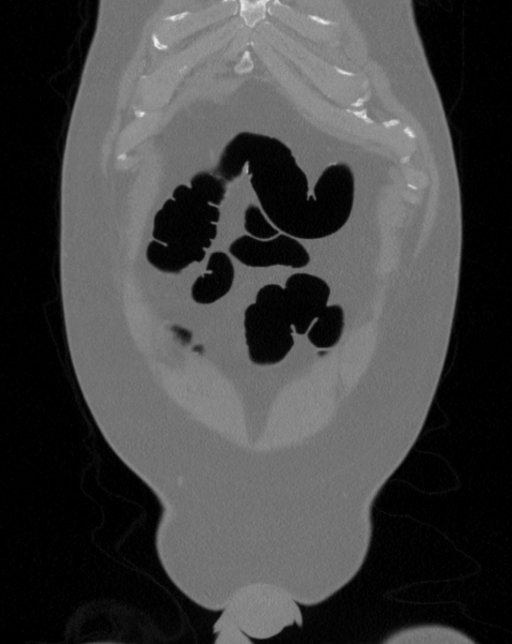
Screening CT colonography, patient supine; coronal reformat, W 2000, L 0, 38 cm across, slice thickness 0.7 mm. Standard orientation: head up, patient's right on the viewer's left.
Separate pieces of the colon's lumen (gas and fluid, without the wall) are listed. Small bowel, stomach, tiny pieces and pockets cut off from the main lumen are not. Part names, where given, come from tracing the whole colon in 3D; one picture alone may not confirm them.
Pixels: a box is [left, top, right, bottom], an outline [x, y, x, y, ...], a point [x, y].
3 separate pieces of colon lumen.
Transverse colon, on the patient's right, at outline [204, 175, 219, 181, 222, 189, 217, 203, 206, 201, 218, 213, 217, 220, 209, 222, 215, 226, 214, 236, 208, 239, 207, 247, 202, 246, 204, 253, 199, 260, 193, 259, 174, 270, 155, 265, 148, 256, 150, 244, 153, 241, 165, 248, 168, 245, 154, 236, 157, 213, 168, 200, 176, 199, 174, 193, 179, 186, 191, 189, 192, 181]: 3.8 cm wide, no fluid. Transverse colon, near the midline, at outline [242, 134, 275, 139, 289, 150, 304, 175, 307, 200, 311, 196, 317, 199, 315, 188, 326, 170, 344, 167, 352, 182, 351, 204, 344, 222, 333, 232, 318, 237, 295, 236, 273, 222, 253, 187, 248, 160, 235, 175, 227, 178, 222, 172, 227, 148]: 3.7 cm wide, filled with gas. Sigmoid colon, near the midline, at [245, 274, 341, 361]: 3.3 cm wide, gas-filled, no fluid.